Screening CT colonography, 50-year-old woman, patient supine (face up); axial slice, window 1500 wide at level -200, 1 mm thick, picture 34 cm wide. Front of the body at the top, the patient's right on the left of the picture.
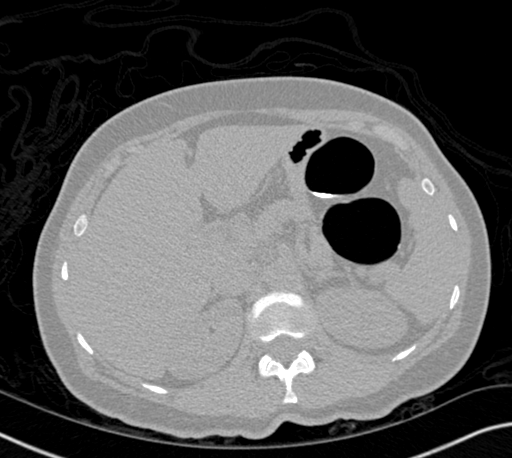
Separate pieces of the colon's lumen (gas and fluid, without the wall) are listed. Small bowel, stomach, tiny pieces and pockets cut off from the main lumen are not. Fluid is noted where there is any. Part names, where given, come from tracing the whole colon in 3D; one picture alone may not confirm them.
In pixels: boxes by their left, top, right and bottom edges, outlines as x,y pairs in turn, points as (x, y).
Height: about 12 cm above the top of the iliac crests. 2 separate pieces of colon lumen.
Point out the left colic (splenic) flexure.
On the patient's left, (l=305, t=137, r=373, b=197), 3.6 cm wide, about 5% fluid, contrast-tagged, about 1190 HU, up to 5 mm deep, fluid at (l=311, t=190, r=336, b=197); descending colon running into the left colic (splenic) flexure, on the patient's left, (l=323, t=198, r=400, b=263), 4.3 cm wide.